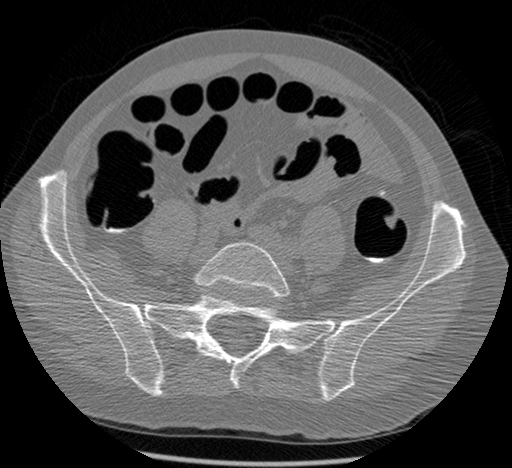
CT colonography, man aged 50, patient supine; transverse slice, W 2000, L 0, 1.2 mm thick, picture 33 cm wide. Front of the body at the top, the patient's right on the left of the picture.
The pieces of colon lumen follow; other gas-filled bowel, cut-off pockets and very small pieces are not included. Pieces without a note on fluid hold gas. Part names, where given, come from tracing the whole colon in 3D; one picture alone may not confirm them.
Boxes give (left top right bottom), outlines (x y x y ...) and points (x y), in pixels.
The slice lies about 4 cm below the top of the iliac crests. Colon lumen: 2 pieces.
| Part | Side | Place | Width | Content |
| --- | --- | --- | --- | --- |
| cecum | on the patient's right | (87 131 153 232) | 2.9 cm | a little fluid, tagged bright, near 620 HU, up to 4 mm deep, fluid at (108 226 125 232) |
| sigmoid-descending junction | on the patient's left | (355 197 405 262) | 2.3 cm | fluid fills about 5%, contrast-tagged, about 950 HU, up to 4 mm deep, fluid at (366 256 387 262) |